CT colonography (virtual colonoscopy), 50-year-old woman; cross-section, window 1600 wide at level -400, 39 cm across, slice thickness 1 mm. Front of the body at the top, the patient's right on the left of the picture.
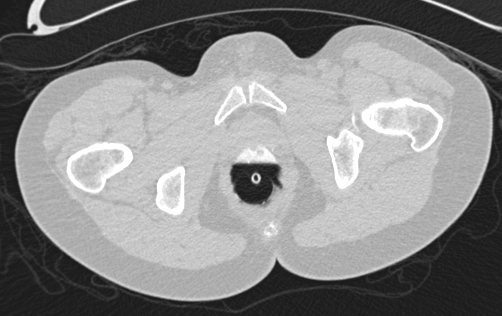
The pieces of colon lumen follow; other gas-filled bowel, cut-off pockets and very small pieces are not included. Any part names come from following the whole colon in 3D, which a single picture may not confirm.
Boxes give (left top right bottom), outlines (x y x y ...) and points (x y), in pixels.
Position: prone (face down), as the fluid layers on the front side.
The slice lies about 16 cm below the top of the iliac crests. The open lumen of the colon shows in one place.
| Part | Side | Place | Width | Content |
| --- | --- | --- | --- | --- |
| rectum | near the midline | (231 151 279 203) | 3.1 cm | fluid fills about 25%, tagged bright, near 310 HU, up to 11 mm deep, fluid at (237 151 277 164) |